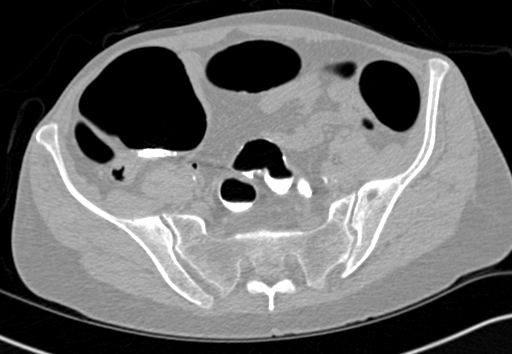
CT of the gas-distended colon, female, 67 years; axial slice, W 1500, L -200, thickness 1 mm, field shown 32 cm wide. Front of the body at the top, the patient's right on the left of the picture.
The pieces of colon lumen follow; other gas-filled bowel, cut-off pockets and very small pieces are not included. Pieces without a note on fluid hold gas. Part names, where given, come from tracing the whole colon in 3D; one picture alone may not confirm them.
Boxes give (left top right bottom), outlines (x y x y ...) and points (x y), in pixels.
Patient supine: fluid settles along the back wall.
Height: about 7 cm below the top of the iliac crests. Colon lumen: 7 pieces.
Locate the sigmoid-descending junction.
On the patient's left, (359 61 419 130), 3.2 cm wide.
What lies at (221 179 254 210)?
Sigmoid colon, 1.8 cm wide, 35% of it is fluid, tagged bright, near 1160 HU, up to 9 mm deep, fluid at (221 197 252 210).
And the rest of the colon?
Cecum-ascending junction, on the patient's right, outline (81 123 111 150 112 156 108 160 104 162 97 161 89 157 82 150 77 140 75 131 77 125), 1.2 cm wide.
Cecum, on the patient's right, (79 47 205 157), 5.8 cm wide, about 5% fluid, tagged bright, near 1140 HU, up to 7 mm deep, fluid at (135 147 186 157).
Transverse colon, near the midline, (207 41 300 92), 3.1 cm wide.
Sigmoid colon, near the midline, outline (256 140 264 140 275 145 281 153 282 163 292 179 285 192 278 193 269 186 264 177 264 174 270 175 267 166 261 167 261 171 251 177 242 174 241 169 234 166 245 145), 1.7 cm wide, 30% of it is fluid, tagged (1520 HU), up to 12 mm deep, fluid at (240 168 261 177) and (264 174 292 193).
Sigmoid colon, on the patient's left, (338 63 353 76), 0.7 cm wide.